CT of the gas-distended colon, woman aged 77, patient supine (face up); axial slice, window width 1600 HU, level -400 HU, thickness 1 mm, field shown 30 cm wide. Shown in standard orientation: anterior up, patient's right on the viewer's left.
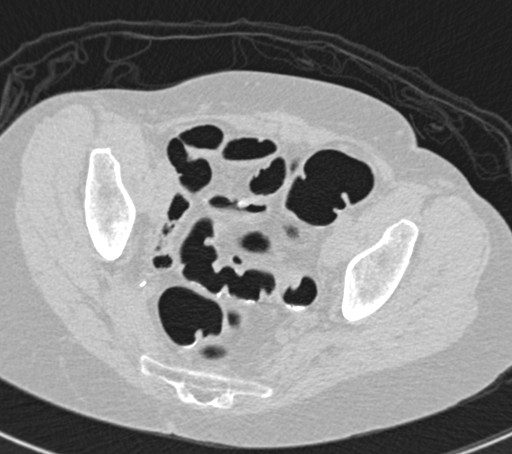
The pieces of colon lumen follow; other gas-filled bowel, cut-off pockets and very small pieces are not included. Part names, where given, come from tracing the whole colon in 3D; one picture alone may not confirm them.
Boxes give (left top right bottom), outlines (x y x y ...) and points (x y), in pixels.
The slice lies about 9 cm below the iliac crests. The open lumen of the colon shows in 4 places.
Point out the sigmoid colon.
On the patient's right, outline (201 221 208 221 211 227 211 235 205 236 202 244 214 251 215 258 210 263 212 271 217 274 228 267 238 277 247 271 271 276 273 285 269 292 260 287 256 299 246 298 230 292 227 283 214 292 184 274 186 263 182 260 182 248 197 223), 1.6 cm wide, gas-filled, no fluid; near the midline, (284 278 315 310), 1.2 cm wide, about 20% fluid, contrast-tagged, about 380 HU, up to 5 mm deep, fluid at (286 302 305 310); on the patient's left, outline (326 150 340 152 365 164 372 175 372 186 355 202 351 202 348 193 342 191 339 196 344 206 331 209 335 217 325 224 313 224 288 208 287 201 297 178 304 180 307 177 304 169 307 161), 2.7 cm wide, gas-filled, no fluid.
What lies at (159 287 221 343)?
Rectosigmoid region, 2.6 cm wide, gas-filled, no fluid.